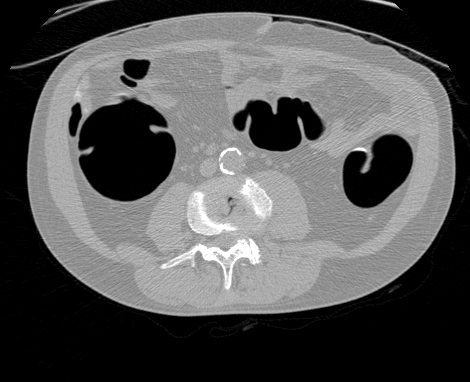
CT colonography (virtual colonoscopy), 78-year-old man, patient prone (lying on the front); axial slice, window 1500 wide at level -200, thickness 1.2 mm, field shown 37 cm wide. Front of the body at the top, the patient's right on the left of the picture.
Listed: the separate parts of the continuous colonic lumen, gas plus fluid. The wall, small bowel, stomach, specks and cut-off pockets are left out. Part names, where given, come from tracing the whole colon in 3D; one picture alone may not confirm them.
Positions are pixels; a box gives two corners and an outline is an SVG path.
The slice lies about 2 cm above the iliac crests. The open lumen of the colon shows in 3 places.
1. Loop of colon, on the patient's right: x1=79 y1=99 x2=174 y2=200; 5.8 cm wide; gas-filled, no fluid.
2. Loop of colon, on the patient's left: x1=234 y1=98 x2=321 y2=150; 2.9 cm wide; no fluid.
3. Loop of colon, on the patient's left: x1=343 y1=135 x2=411 y2=206; 3.0 cm wide; a little fluid, tagged bright, near 580 HU, up to 4 mm deep, fluid at x1=356 y1=147 x2=364 y2=151.